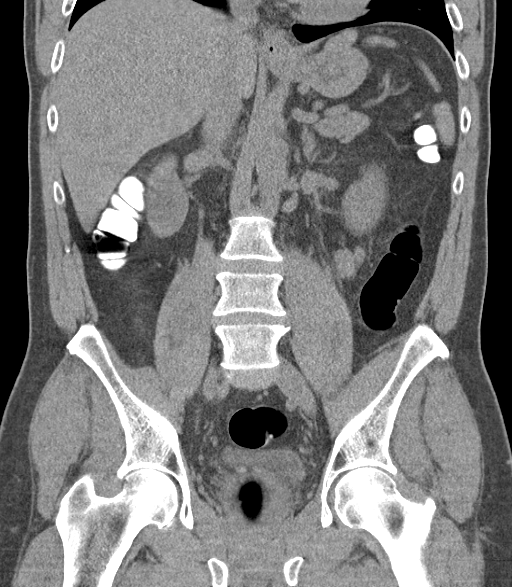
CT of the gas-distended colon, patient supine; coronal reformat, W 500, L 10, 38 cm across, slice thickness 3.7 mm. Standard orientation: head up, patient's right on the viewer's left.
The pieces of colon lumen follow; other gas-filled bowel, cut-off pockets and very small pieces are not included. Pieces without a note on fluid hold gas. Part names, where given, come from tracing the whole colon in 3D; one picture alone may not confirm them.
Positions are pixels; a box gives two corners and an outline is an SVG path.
5 separate pieces of colon lumen.
1. Ascending colon, on the patient's right: outline M129 178L137 180L141 187V208L133 210V219L136 223L135 238L129 241L123 255L111 249L97 251L93 234L100 229L102 215L107 210L118 209L113 203V197L121 195L120 186Z; 2.6 cm wide; both gas and fluid.
2. Rectosigmoid region, near the midline: x1=230 y1=409 x2=284 y2=446; 2.5 cm wide.
3. Descending colon near the sigmoid colon, on the patient's left: outline M400 234L417 238L419 257L417 259L411 254L408 257L417 268L405 291L395 298L390 310L391 321L386 325H372L363 314L362 292L384 257L388 254L398 257L401 254L391 249L393 241Z; 2.6 cm wide.
4. Descending colon, on the patient's left: x1=415 y1=126 x2=434 y2=143; 1.3 cm wide; fluid-filled, almost no gas, tagged (1160 HU).
5. Descending colon, on the patient's left: x1=419 y1=146 x2=438 y2=162; 1.1 cm wide; fluid-filled, almost no gas, contrast-tagged, about 1140 HU.